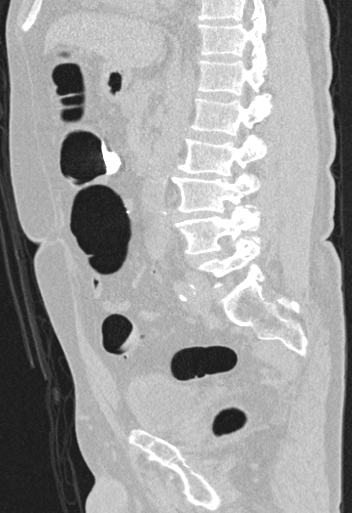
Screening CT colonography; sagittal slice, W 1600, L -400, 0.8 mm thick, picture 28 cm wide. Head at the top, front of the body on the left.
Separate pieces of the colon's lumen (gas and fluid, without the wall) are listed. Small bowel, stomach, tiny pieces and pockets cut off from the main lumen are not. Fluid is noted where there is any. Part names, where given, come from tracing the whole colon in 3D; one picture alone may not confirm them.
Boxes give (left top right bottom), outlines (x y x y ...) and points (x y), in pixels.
Position: supine, as the fluid layers on the posterior side.
The plane lies 2 cm left of the midline. 8 separate pieces of colon lumen.
| Part | Place | Width | Content |
| --- | --- | --- | --- |
| transverse colon | (53 63 82 94) | 2.0 cm | gas |
| transverse colon | (61 132 120 183) | 3.5 cm | 15% of it is fluid, contrast-tagged, about 2510 HU, up to 16 mm deep, fluid at (101 145 120 173) |
| transverse colon | (62 95 83 104) | 0.7 cm | gas |
| transverse colon | (62 108 82 120) | 0.9 cm | gas |
| cecum | (71 185 129 273) | 4.4 cm | gas |
| sigmoid colon | (102 314 131 353) | 2.1 cm | gas |
| sigmoid colon | (171 346 236 379) | 2.3 cm | gas |
| rectum | (213 409 245 434) | 1.7 cm | gas |